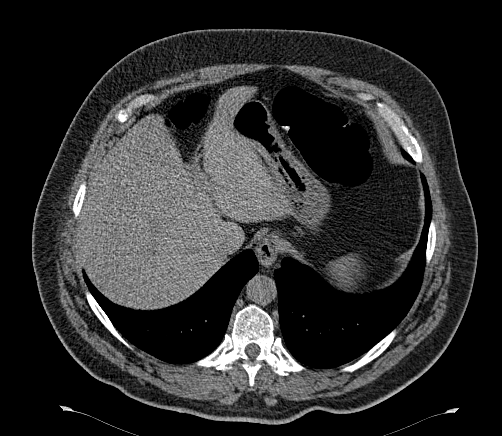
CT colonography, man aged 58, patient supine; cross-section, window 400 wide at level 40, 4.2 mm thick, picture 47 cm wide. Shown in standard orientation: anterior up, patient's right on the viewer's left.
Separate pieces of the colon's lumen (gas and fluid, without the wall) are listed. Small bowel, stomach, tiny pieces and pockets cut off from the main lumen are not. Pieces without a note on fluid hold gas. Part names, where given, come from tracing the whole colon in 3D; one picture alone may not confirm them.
Positions are pixels; a box gives two corners and an outline is an SVG path.
Level: about 21 cm above the iliac crests. 3 separate pieces of colon lumen.
Right colic (hepatic) flexure, on the patient's right, at x1=171 y1=104 x2=188 y2=125: 1.5 cm wide. Transverse colon running into the right colic (hepatic) flexure, on the patient's right, at x1=187 y1=96 x2=204 y2=119: 1.6 cm wide. Left colic (splenic) flexure running into the transverse colon, on the patient's left, at outline M288 88L333 105L346 119L340 126L342 129L355 125L361 130L370 161L367 176L357 183H345L344 171L332 181L308 163L291 138L292 125L280 123L275 115V101Z: 4.7 cm wide.